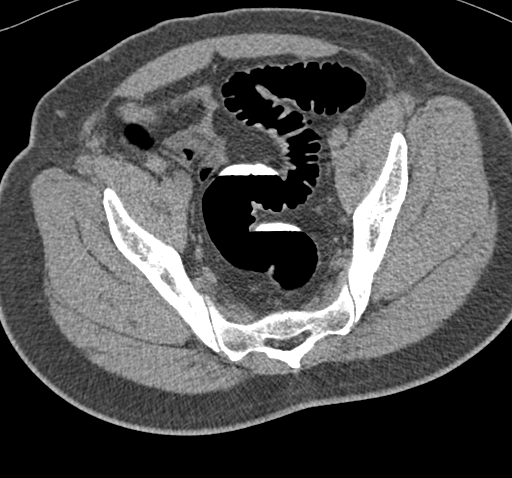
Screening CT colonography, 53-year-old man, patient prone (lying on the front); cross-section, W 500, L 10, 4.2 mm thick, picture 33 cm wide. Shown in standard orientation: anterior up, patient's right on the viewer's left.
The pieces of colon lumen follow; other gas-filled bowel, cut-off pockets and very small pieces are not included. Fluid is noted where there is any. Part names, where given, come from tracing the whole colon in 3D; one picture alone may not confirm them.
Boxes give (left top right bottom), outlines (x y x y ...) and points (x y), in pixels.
Level: about 9 cm below the iliac crests. The open lumen of the colon shows in 2 places.
| Part | Side | Place | Width | Content |
| --- | --- | --- | --- | --- |
| sigmoid colon near the rectum | near the midline | outline (306 130 316 137 303 144 317 144 318 148 301 152 304 158 315 157 302 163 316 168 313 183 306 178 300 180 309 189 304 199 294 206 284 200 280 209 265 207 253 198 248 201 248 215 253 218 246 226 248 234 261 225 285 224 298 228 314 246 315 261 310 273 300 282 286 285 275 277 274 262 256 269 226 257 210 234 203 202 210 186 232 166 261 165 286 182 290 171 298 169 290 154 290 140) | 2.9 cm | 10% of it is fluid, contrast-tagged, about 660 HU, up to 8 mm deep, fluid at (220 165 276 176) and (255 224 300 232) |
| sigmoid colon | on the patient's left | outline (298 64 303 70 316 64 319 72 327 64 346 69 359 77 364 87 362 94 344 108 336 104 334 111 328 112 323 105 318 112 314 98 304 108 295 97 279 95 262 81 254 81 253 90 263 101 270 102 268 109 281 108 273 123 292 113 301 117 299 126 284 132 259 120 248 123 248 116 238 116 245 111 243 107 231 110 226 105 226 101 235 100 237 95 224 94 224 87 238 74 250 76 267 68 283 71) | 2.3 cm | gas |